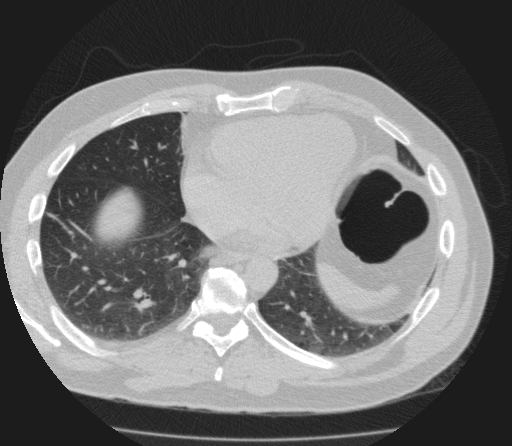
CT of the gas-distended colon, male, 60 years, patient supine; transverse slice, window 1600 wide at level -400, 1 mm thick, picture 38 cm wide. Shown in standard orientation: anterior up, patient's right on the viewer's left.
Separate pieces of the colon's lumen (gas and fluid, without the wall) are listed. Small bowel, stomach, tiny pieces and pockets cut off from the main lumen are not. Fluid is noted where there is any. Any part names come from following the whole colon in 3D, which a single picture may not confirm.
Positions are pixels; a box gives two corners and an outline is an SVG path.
Level: about 24 cm above the top of the iliac crests. Colon lumen: one piece.
1. Left colic (splenic) flexure, on the patient's left: x1=340 y1=170 x2=427 y2=262; 4.1 cm wide.